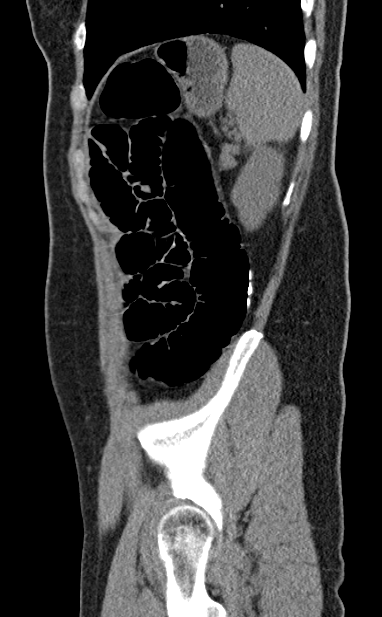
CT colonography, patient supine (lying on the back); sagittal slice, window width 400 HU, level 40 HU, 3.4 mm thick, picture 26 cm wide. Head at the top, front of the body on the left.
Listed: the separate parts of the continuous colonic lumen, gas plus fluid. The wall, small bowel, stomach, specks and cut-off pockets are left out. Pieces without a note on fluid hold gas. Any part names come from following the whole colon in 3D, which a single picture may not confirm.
Positions are pixels; a box gives two corners and an outline is an SVG path.
The plane lies 8 cm left of the midline. 2 separate pieces of colon lumen.
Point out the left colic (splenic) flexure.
x1=101 y1=60 x2=178 y2=116, 3.5 cm wide.
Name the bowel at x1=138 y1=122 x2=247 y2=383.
Descending colon near the sigmoid colon, 3.2 cm wide, gas-filled; some tagged residue lies along the wall.